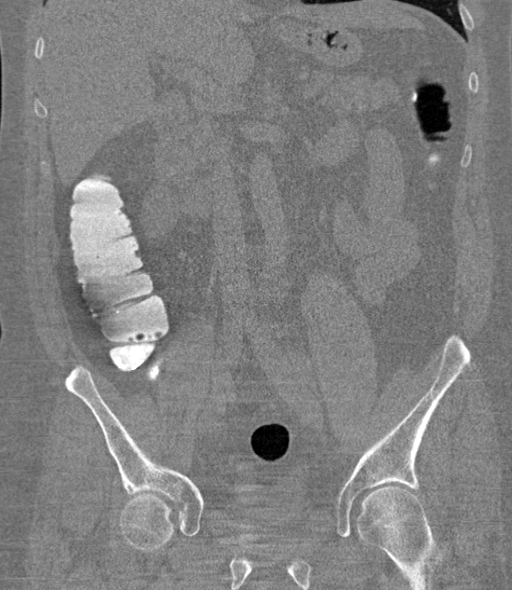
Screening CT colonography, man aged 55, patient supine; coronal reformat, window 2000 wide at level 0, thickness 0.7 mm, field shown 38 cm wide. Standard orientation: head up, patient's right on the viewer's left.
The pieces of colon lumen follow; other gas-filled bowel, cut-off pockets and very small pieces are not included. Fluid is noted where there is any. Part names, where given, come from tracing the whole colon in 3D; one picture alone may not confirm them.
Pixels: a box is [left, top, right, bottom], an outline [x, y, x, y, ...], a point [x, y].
Colon lumen: 4 pieces.
1. Ascending colon near the cecum, on the patient's right: outline [93, 177, 108, 180, 117, 190, 122, 203, 120, 213, 127, 219, 129, 234, 137, 245, 134, 256, 140, 265, 133, 271, 147, 275, 151, 284, 149, 291, 129, 301, 158, 297, 163, 306, 165, 332, 154, 339, 146, 357, 129, 370, 121, 370, 115, 364, 111, 351, 119, 345, 108, 338, 101, 319, 85, 305, 85, 286, 76, 275, 79, 266, 71, 238, 73, 196, 83, 180]; 4.5 cm wide; filled with fluid, contrast-tagged, about 600 HU.
2. Cecum, on the patient's right: [148, 361, 160, 379]; 0.7 cm wide; filled with fluid, tagged (910 HU).
3. Rectosigmoid region, near the midline: [252, 424, 288, 460]; 2.5 cm wide.
4. Descending colon near the left colic (splenic) flexure, on the patient's left: [417, 85, 449, 134]; 2.1 cm wide.